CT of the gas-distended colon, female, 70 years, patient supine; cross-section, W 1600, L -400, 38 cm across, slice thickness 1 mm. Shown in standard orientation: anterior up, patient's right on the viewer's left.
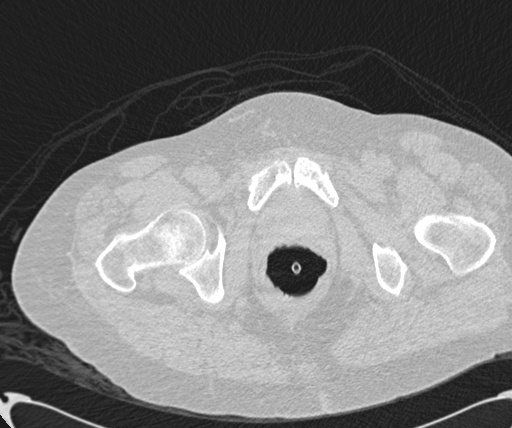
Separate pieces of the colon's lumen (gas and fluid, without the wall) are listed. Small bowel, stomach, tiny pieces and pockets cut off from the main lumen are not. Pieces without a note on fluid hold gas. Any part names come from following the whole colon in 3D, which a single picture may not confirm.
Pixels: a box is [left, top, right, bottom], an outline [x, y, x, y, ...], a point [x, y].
The slice lies about 16 cm below the iliac crests. Colon lumen: one piece.
1. Rectum: [267, 248, 325, 294]; 3.3 cm wide.
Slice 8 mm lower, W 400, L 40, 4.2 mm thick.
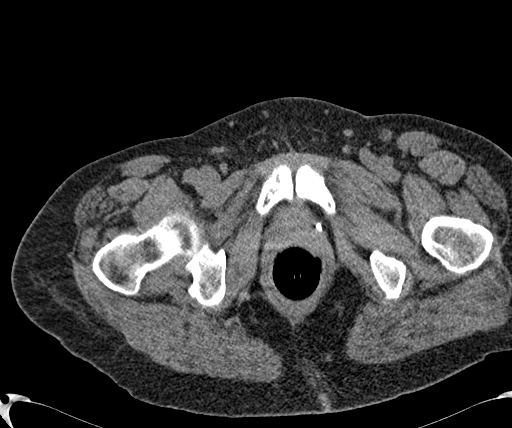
One piece of colon lumen.
1. Rectum: [274, 251, 318, 296]; 3.2 cm wide.
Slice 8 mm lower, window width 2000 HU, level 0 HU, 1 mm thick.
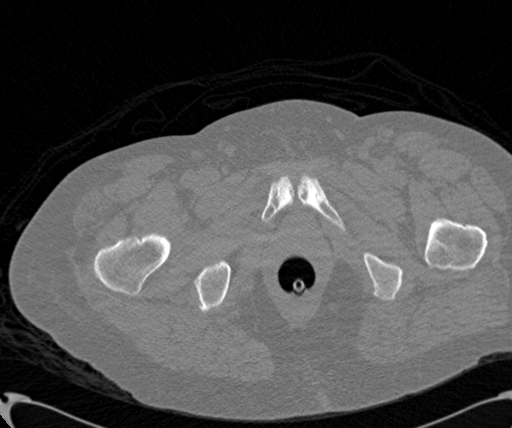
Colon lumen: one piece.
1. Rectum: [279, 258, 314, 290]; 1.4 cm wide.